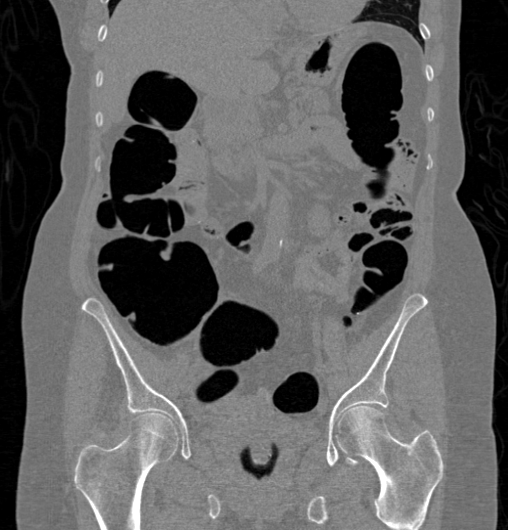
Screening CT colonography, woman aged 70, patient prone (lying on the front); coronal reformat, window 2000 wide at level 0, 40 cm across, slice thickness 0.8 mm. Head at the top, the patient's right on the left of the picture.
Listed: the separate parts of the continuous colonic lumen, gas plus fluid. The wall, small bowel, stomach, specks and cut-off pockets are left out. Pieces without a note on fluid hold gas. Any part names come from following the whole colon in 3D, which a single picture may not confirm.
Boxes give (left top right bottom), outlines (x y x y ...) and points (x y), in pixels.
10 separate pieces of colon lumen.
1. Transverse colon, on the patient's right: outline (134 125 159 131 174 146 175 158 167 162 175 169 168 182 162 181 154 191 126 193 122 197 129 204 146 198 167 204 175 202 183 223 173 230 168 212 169 233 165 236 148 233 149 223 141 232 130 230 116 214 111 227 98 221 99 205 113 196 113 150 120 139 135 140 125 134); 4.1 cm wide.
2. Ascending colon, on the patient's right: (98 237 217 344); 5.7 cm wide.
3. Right colic (hepatic) flexure, on the patient's right: (128 72 196 129); 3.6 cm wide.
4. Sigmoid colon, on the patient's right: outline (219 370 230 370 234 372 237 381 231 389 213 400 204 401 200 399 197 394 198 389 215 372); 1.7 cm wide.
5. Cecum, near the midline: (201 302 277 365); 4.3 cm wide.
6. Rectum, near the midline: (242 454 272 476); 0.6 cm wide.
7. Sigmoid colon, on the patient's left: (273 372 318 412); 2.8 cm wide.
8. Descending colon running into the left colic (splenic) flexure, on the patient's left: (342 43 402 173); 4.5 cm wide.
9. Sigmoid colon, on the patient's left: outline (385 240 397 242 406 253 406 264 401 279 392 288 381 295 376 295 374 300 364 308 353 312 357 293 362 288 373 295 375 293 364 281 365 273 369 271 383 275 378 267 365 265 363 255 370 247); 2.5 cm wide.
10. Descending colon, on the patient's left: (368 182 383 195); 0.9 cm wide.